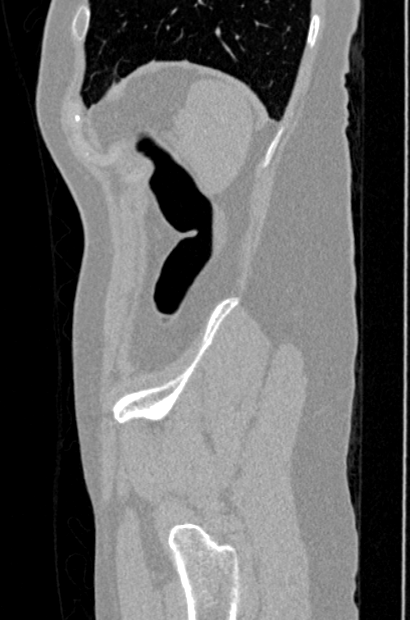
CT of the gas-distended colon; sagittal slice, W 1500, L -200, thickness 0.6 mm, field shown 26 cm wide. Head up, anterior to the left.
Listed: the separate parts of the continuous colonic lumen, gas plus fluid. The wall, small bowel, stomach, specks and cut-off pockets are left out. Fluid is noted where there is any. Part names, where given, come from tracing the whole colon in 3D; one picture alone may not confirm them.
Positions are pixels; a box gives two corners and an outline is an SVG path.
The fluid lies against the back wall of the bowel, so the patient is supine.
The plane lies 11 cm left of the midline. One piece of colon lumen.
| Part | Place | Width | Content |
| --- | --- | --- | --- |
| descending colon near the sigmoid colon | outline M143 138H149L189 175L211 209L223 214L227 228L220 249L209 255L171 313L158 308L154 297L156 284L167 257L178 243L195 237L199 231L177 230L165 217L150 185L156 168L154 161L138 149Z | 2.6 cm | 10% of it is fluid, untagged (10 HU), up to 11 mm deep, fluid at x1=211 y1=210 x2=227 y2=254 |